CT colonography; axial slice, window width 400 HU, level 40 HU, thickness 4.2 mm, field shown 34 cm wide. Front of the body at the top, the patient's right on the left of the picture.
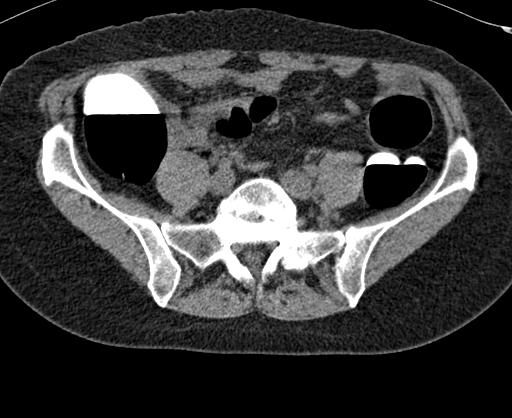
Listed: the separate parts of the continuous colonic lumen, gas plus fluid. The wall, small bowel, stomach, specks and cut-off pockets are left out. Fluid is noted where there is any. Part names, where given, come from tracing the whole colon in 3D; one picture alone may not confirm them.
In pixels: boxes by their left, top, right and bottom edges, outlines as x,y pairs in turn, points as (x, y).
The fluid lies against the anterior wall of the bowel, so the patient is prone (lying on the front).
The slice lies about 4 cm below the iliac crests. 3 separate pieces of colon lumen.
Loop of colon, on the patient's right, at (l=85, t=74, r=165, b=179): 5.0 cm wide, 35% of it is fluid, tagged bright, near 740 HU, up to 29 mm deep, fluid at (l=85, t=74, r=159, b=117). Loop of colon, on the patient's left, at (l=365, t=153, r=425, b=204): 3.0 cm wide, fluid fills about 25%, tagged bright, near 650 HU, up to 10 mm deep, fluid at (l=367, t=153, r=423, b=167). Loop of colon, on the patient's left, at (l=371, t=97, r=429, b=145): 3.1 cm wide.
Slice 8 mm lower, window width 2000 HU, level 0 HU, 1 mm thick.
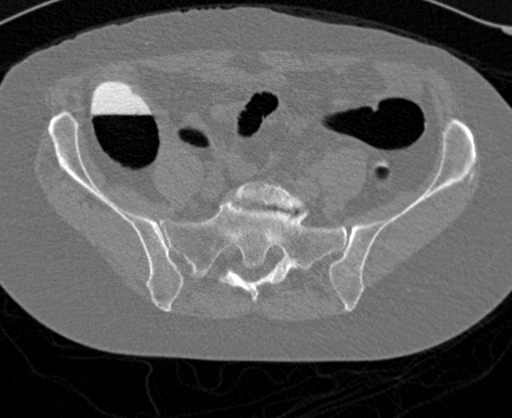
2 separate pieces of colon lumen.
Loop of colon, on the patient's right, at (l=92, t=81, r=158, b=167): 3.9 cm wide, fluid fills about 40%, tagged (730 HU), up to 24 mm deep, fluid at (l=92, t=81, r=152, b=117). Loop of colon, on the patient's left, at (l=328, t=99, r=423, b=148): 3.1 cm wide.
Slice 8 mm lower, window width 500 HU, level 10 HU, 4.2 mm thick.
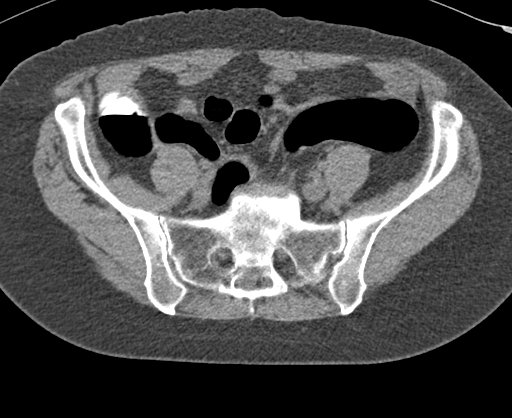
The open lumen of the colon shows in 2 places.
Loop of colon, on the patient's right, at (l=101, t=97, r=148, b=154): 2.7 cm wide, fluid fills about 30%, tagged bright, near 710 HU, up to 14 mm deep, fluid at (l=101, t=97, r=144, b=117). Loop of colon, on the patient's left, at (l=287, t=100, r=415, b=149): 3.1 cm wide.